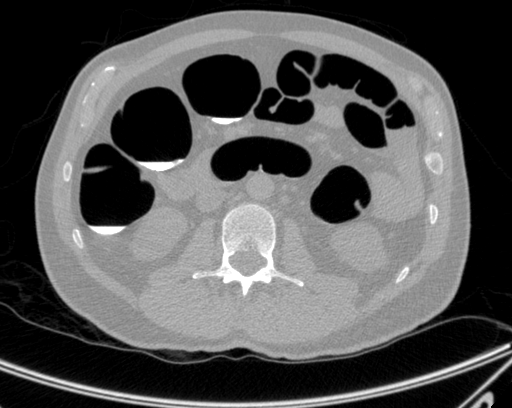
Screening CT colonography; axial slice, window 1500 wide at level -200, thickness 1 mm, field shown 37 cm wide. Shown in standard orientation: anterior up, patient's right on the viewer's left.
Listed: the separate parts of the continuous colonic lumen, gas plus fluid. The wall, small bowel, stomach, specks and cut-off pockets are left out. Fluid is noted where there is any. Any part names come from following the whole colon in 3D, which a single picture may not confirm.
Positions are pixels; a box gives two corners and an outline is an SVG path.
The fluid lies against the back wall of the bowel, so the patient is supine.
Height: about 8 cm above the top of the iliac crests. 5 separate pieces of colon lumen.
Colonic loop, on the patient's right, at x1=80 y1=144 x2=153 y2=234: 4.2 cm wide, 5% of it is fluid, contrast-tagged, about 1100 HU, up to 9 mm deep, fluid at x1=89 y1=223 x2=125 y2=234. Colonic loop, on the patient's right, at x1=111 y1=88 x2=190 y2=170: 5.0 cm wide, 5% of it is fluid, tagged bright, near 1190 HU, up to 9 mm deep, fluid at x1=139 y1=158 x2=182 y2=170. Colonic loop, near the midline, at x1=183 y1=55 x2=259 y2=123: 4.7 cm wide, 5% of it is fluid, contrast-tagged, about 1060 HU, up to 6 mm deep, fluid at x1=207 y1=115 x2=241 y2=123. Colonic loop, near the midline, at x1=212 y1=137 x2=310 y2=180: 2.5 cm wide. Colonic loop, on the patient's left, at x1=311 y1=166 x2=369 y2=222: 2.9 cm wide.